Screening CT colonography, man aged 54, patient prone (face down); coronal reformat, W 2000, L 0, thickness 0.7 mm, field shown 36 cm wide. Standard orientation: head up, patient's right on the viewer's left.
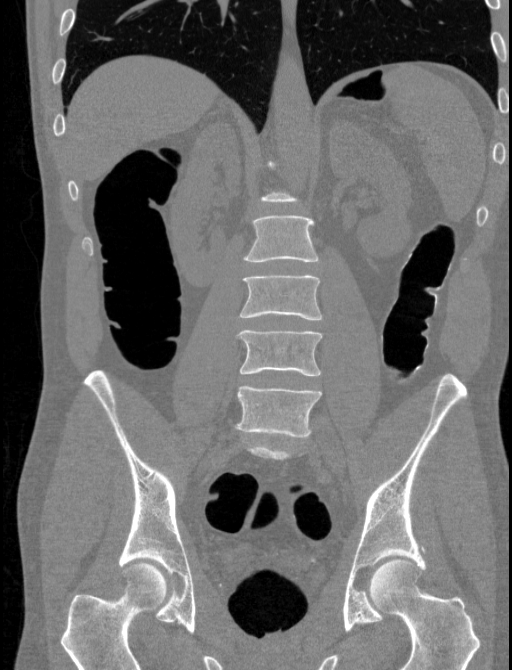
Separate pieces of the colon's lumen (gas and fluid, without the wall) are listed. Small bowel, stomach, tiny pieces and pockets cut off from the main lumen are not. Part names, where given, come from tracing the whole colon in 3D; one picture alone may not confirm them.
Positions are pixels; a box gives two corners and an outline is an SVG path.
The open lumen of the colon shows in 7 places.
1. Right colic (hepatic) flexure running into the ascending colon, on the patient's right: x1=94 y1=150 x2=180 y2=368; 4.6 cm wide; gas-filled, no fluid.
2. Right colic (hepatic) flexure, on the patient's right: x1=161 y1=149 x2=179 y2=165; 0.8 cm wide; filled with gas.
3. Upper rectum or lowest sigmoid colon: x1=206 y1=473 x2=257 y2=532; 2.5 cm wide; filled with gas.
4. Rectum, near the midline: x1=229 y1=571 x2=306 y2=637; 3.9 cm wide; gas only.
5. Upper rectum or lowest sigmoid colon, near the midline: outline M265 493H269L273 497L275 500V504L277 506V511L275 516L269 522L264 525H259L258 527H252L258 506Z; 1.4 cm wide; no fluid.
6. Sigmoid colon, on the patient's left: x1=295 y1=493 x2=330 y2=539; 2.2 cm wide; filled with gas.
7. Descending colon, on the patient's left: outline M440 226L451 231L452 254L440 284L426 286L431 287L425 293L433 297V304L431 313L422 320L426 327L419 334L425 338L422 359L406 372L387 364L384 329L400 296L406 265L422 238Z; 2.8 cm wide; gas-filled; some tagged residue lies along the wall.